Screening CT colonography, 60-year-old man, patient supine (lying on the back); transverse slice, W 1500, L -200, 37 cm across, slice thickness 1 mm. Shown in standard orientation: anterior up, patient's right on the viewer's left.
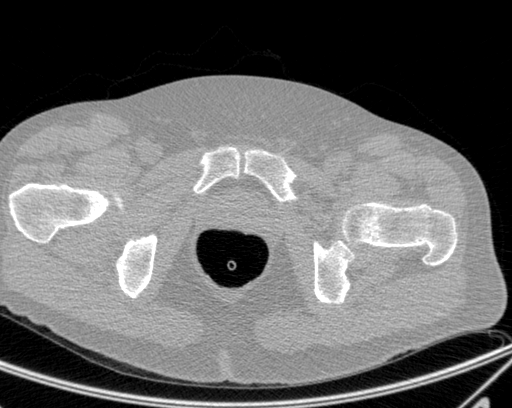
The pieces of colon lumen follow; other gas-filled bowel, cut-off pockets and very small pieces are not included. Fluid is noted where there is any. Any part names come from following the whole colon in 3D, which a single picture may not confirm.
Positions are pixels; a box gives two corners and an outline is an SVG path.
Height: about 18 cm below the top of the iliac crests. The open lumen of the colon shows in one place.
1. Rectum, near the midline: x1=197 y1=230 x2=267 y2=286; 3.7 cm wide.
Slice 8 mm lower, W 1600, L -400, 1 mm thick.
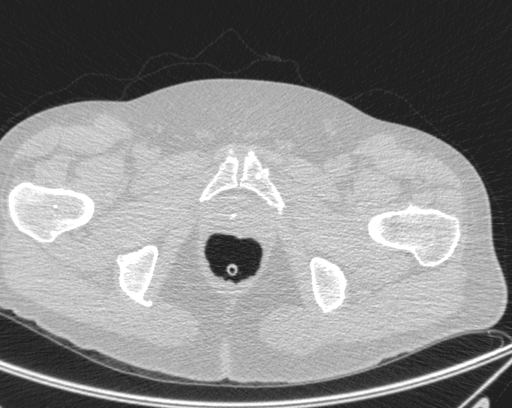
Colon lumen: one piece.
1. Rectum: x1=205 y1=235 x2=260 y2=281; 2.9 cm wide.
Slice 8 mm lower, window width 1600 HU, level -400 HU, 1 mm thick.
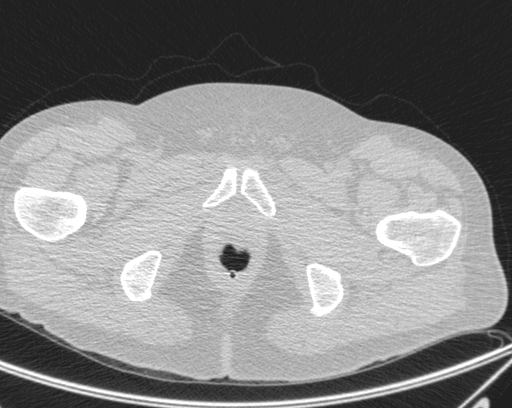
Colon lumen: one piece.
1. Rectum: outline M228 246L232 247L233 249L230 250L236 254H242L243 252L248 256L246 259V264L241 269H228V267L225 264H223L222 257L226 254L224 253V251Z; 1.1 cm wide.